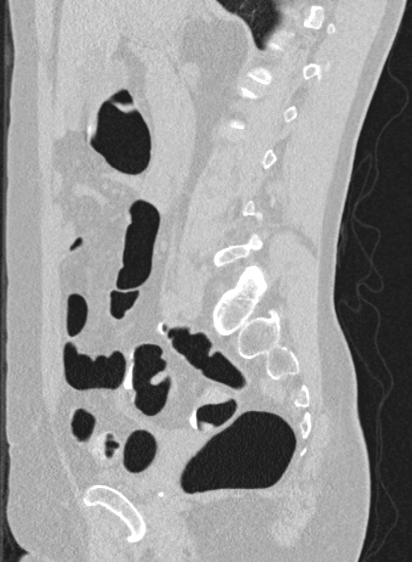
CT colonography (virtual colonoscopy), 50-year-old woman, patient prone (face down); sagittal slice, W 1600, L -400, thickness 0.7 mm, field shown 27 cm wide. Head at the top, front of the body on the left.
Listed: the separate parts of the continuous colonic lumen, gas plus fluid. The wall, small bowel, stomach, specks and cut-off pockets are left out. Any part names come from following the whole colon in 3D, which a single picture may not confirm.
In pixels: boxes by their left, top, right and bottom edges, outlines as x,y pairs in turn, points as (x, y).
The plane lies 3 cm right of the midline. The open lumen of the colon shows in 6 places.
1. Transverse colon: (l=91, t=101, r=149, b=173); 3.4 cm wide; gas-filled, no fluid.
2. Transverse colon: (l=113, t=90, r=131, b=102); 0.7 cm wide; gas only.
3. Sigmoid colon: outline (144,344,156,345,161,350,159,358,164,361,163,369,152,375,148,382,152,386,158,386,166,380,168,382,164,403,154,414,146,414,137,407,137,390,134,387,132,389,126,388,126,378,133,378,135,371,135,355,131,354); 1.8 cm wide; fluid fills about 5%, contrast-tagged, about 800 HU, up to 5 mm deep, fluid at (l=126, t=377, r=133, b=389).
4. Sigmoid colon: outline (170,330,186,330,191,336,199,333,204,336,210,343,206,354,208,357,210,358,216,353,222,355,240,373,243,381,241,386,234,387,205,375,200,368,192,364,183,353,174,347,174,337,168,335); 1.6 cm wide; gas-filled, no fluid.
5. Rectum: (l=182, t=411, r=295, b=492); 4.6 cm wide; gas only.
6. Sigmoid colon: outline (231,400,233,400,235,404,234,410,231,415,227,417,221,424,215,425,212,422,198,420,197,412,203,406,224,404); 1.3 cm wide; gas, with bright residue at its wall.